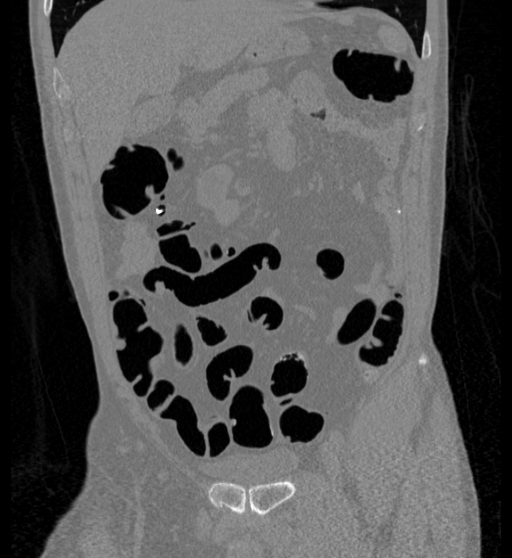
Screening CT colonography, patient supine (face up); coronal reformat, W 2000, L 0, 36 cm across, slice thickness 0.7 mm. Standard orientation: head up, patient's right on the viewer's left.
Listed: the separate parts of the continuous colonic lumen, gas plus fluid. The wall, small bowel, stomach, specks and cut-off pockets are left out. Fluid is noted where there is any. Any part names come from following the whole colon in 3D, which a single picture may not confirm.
Pixels: a box is [left, top, right, bottom], an outline [x, y, x, y, ...], a point [x, y].
10 separate pieces of colon lumen.
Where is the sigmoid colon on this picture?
Near the midline, [230, 386, 271, 447], 2.3 cm wide; on the patient's left, [271, 358, 306, 395], 2.2 cm wide; on the patient's left, [280, 407, 322, 441], 2.1 cm wide; sigmoid colon near the descending colon, on the patient's left, outline [392, 301, 395, 301, 402, 307, 400, 334, 397, 337, 392, 354, 387, 356, 385, 362, 373, 365, 361, 358, 360, 350, 362, 347, 366, 350, 371, 350, 374, 346, 380, 347, 383, 345, 382, 340, 375, 336, 373, 331, 379, 319, 390, 321, 393, 318, 389, 314, 382, 312, 384, 306], 1.5 cm wide.
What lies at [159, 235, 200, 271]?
Transverse colon near the hepatic flexure, 1.9 cm wide.
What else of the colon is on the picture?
Hepatic flexure running into the ascending colon, on the patient's right, outline [136, 145, 157, 151, 164, 162, 167, 178, 157, 193, 152, 183, 144, 187, 144, 196, 149, 201, 135, 213, 114, 204, 114, 211, 123, 218, 117, 218, 105, 205, 101, 178, 105, 171, 114, 168, 115, 165, 110, 162, 116, 157, 119, 148, 124, 147, 132, 153], 2.9 cm wide.
Cecum, on the patient's right, outline [126, 299, 133, 299, 141, 306, 145, 315, 146, 319, 136, 328, 137, 332, 149, 327, 161, 339, 159, 351, 147, 361, 151, 378, 142, 395, 134, 390, 134, 386, 143, 377, 142, 374, 139, 373, 129, 380, 123, 373, 117, 352, 124, 350, 127, 343, 126, 338, 119, 335, 119, 328, 114, 320, 114, 307], 2.1 cm wide.
Transverse colon near the hepatic flexure, on the patient's right, [157, 221, 181, 235], 0.6 cm wide.
Hepatic flexure, on the patient's right, [168, 150, 181, 168], 0.5 cm wide.
Splenic flexure, on the patient's left, [333, 50, 412, 100], 2.8 cm wide.